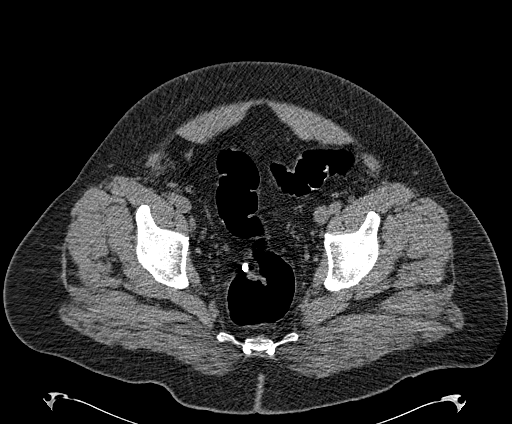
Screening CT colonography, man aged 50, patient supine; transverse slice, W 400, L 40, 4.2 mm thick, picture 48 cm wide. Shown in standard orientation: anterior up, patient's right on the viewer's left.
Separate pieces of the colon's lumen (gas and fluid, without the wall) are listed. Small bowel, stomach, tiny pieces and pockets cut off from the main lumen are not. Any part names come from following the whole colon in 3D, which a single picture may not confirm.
Positions are pixels; a box gives two corners and an outline is an SVG path.
Level: about 13 cm below the top of the iliac crests. The open lumen of the colon shows in 3 places.
Sigmoid colon, near the midline, at x1=217 y1=152 x2=259 y2=235: 3.2 cm wide, gas only. Rectum near the sigmoid colon, near the midline, at x1=229 y1=254 x2=293 y2=324: 3.7 cm wide, gas only. Sigmoid colon, on the patient's left, at outline M311 152H343L348 160L343 169H336L333 172L329 163H325L321 170L325 174L321 182L315 187L307 181L305 185L309 190L305 193L298 195L294 191L285 190L274 173L273 167H281L286 173L293 175L299 161L304 158L303 155Z: 2.2 cm wide, gas-filled, no fluid.
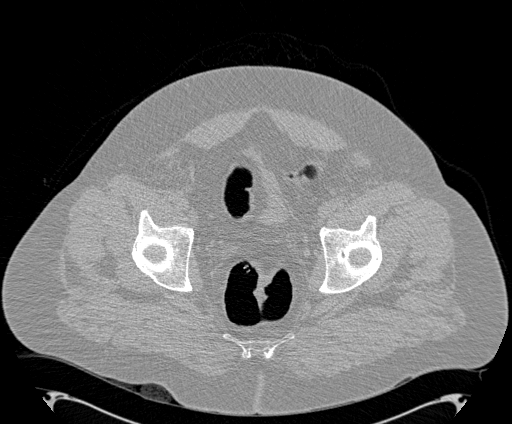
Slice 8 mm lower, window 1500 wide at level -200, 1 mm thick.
The open lumen of the colon shows in 2 places.
Sigmoid colon, near the midline, at x1=225 y1=168 x2=251 y2=215: 2.1 cm wide, filled with gas. Rectum near the sigmoid colon, across the midline, at outline M241 262L247 263L243 265V269L249 265L257 275L255 287L251 292L261 315L269 296L265 288L280 270L287 273L291 298L281 317H261L257 322L247 325L230 320L225 293L231 270Z: 2.9 cm wide, no fluid.
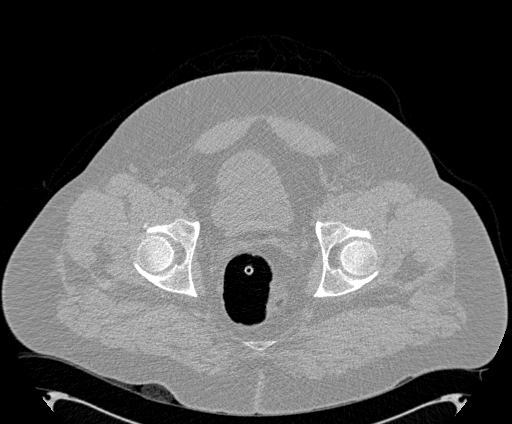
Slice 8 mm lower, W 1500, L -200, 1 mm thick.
The open lumen of the colon shows in one place.
Rectum, near the midline, at x1=223 y1=254 x2=271 y2=324: 4.2 cm wide, filled with gas.